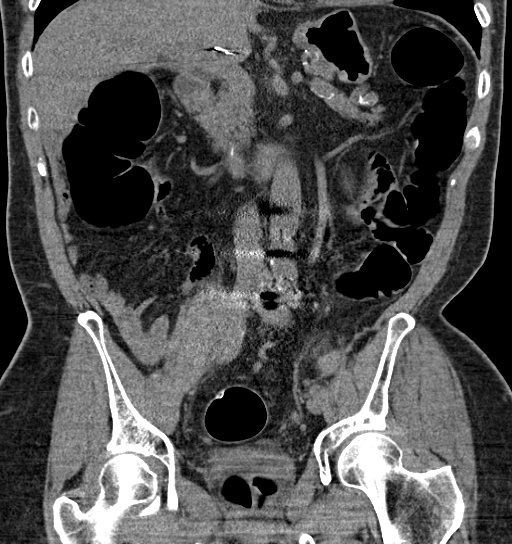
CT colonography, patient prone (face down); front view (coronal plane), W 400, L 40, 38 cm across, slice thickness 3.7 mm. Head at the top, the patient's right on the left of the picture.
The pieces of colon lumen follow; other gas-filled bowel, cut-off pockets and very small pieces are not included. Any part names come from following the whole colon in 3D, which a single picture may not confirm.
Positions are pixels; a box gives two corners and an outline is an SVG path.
The open lumen of the colon shows in 7 places.
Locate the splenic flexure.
On the patient's left, x1=393 y1=29 x2=461 y2=84, 3.9 cm wide, gas only.
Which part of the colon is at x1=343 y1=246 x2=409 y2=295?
Descending colon, 2.8 cm wide, gas-filled, no fluid.
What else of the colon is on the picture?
Stretch from the hepatic flexure to the cecum, on the patient's right, x1=65 y1=74 x2=159 y2=222, 4.3 cm wide, no fluid.
Upper rectum or lowest sigmoid colon, near the midline, x1=206 y1=389 x2=265 y2=439, 3.4 cm wide, gas only.
Rectum, near the midline, x1=227 y1=482 x2=249 y2=504, 1.2 cm wide, filled with gas.
Transverse colon, on the patient's left, outline M421 175L433 181L434 203L431 209L421 218L399 221L388 210L390 194L397 193L401 197L405 211L409 213L410 207L405 189L407 187H412L416 190L422 189L423 187L415 181V178Z, 1.7 cm wide, filled with gas.
Descending colon near the splenic flexure, on the patient's left, x1=415 y1=81 x2=465 y2=167, 3.1 cm wide, gas-filled, no fluid.